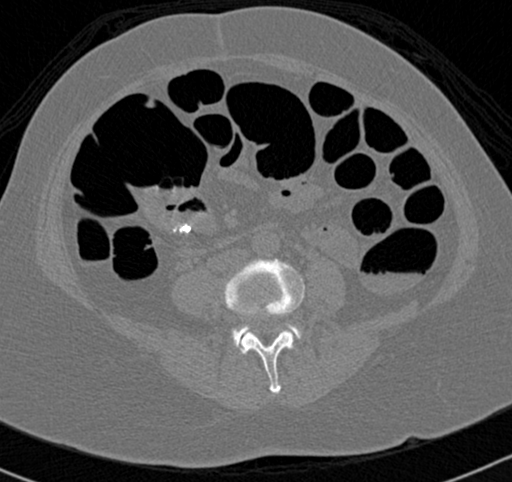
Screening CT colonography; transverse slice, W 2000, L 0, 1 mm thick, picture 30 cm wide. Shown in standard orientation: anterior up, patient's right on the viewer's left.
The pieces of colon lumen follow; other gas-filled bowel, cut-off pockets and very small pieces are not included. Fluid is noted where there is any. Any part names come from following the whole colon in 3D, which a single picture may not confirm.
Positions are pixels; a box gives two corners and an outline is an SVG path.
The fluid lies against the back wall of the bowel, so the patient is supine (lying on the back).
The slice lies about 1 cm above the top of the iliac crests. The open lumen of the colon shows in 3 places.
1. Cecum, on the patient's right: x1=71 y1=94 x2=206 y2=215; 4.6 cm wide; fluid fills about 5%, untagged (70 HU), up to 12 mm deep, fluid at x1=139 y1=184 x2=192 y2=203.
2. Transverse colon, near the midline: x1=227 y1=83 x2=314 y2=184; 3.4 cm wide; a little fluid, up to 7 mm deep, fluid at x1=284 y1=173 x2=304 y2=184.
3. Descending colon, on the patient's left: x1=361 y1=228 x2=435 y2=294; 3.1 cm wide; about 30% fluid, not tagged, about 10 HU, up to 15 mm deep, fluid at x1=361 y1=270 x2=423 y2=294.